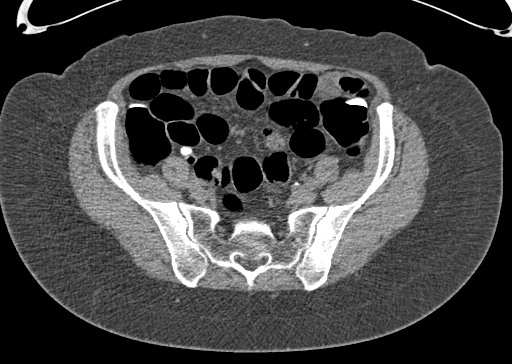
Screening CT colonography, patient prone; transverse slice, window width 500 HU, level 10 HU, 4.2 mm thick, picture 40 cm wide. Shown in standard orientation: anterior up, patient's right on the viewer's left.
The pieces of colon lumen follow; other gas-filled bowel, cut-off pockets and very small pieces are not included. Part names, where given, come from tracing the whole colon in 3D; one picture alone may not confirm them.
In pixels: boxes by their left, top, right and bottom edges, outlines as x,y pairs in turn, points as (x, y).
Level: about 5 cm below the iliac crests. Colon lumen: 2 pieces.
1. Cecum, on the patient's right: outline (135,104,144,109,152,120,163,125,163,133,169,150,155,161,145,160,141,155,135,153,131,146,127,121,128,113,132,105); 2.7 cm wide; filled with gas.
2. Junction of the sigmoid and descending colon, on the patient's left: (l=322, t=101, r=366, b=143); 2.5 cm wide; gas-filled; some tagged residue lies along the wall.